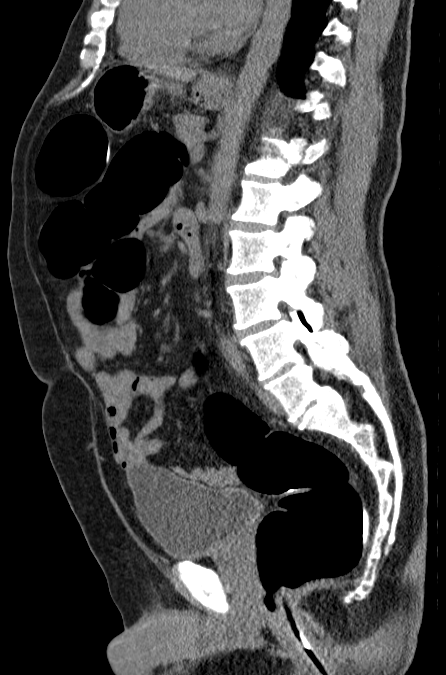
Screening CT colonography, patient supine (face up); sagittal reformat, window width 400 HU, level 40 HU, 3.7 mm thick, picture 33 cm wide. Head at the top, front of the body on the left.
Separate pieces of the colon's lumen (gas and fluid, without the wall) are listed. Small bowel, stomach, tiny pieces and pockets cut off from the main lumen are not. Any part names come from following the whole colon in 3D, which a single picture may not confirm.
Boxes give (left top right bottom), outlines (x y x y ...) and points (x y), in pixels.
The plane lies 2 cm left of the midline. 5 separate pieces of colon lumen.
| Part | Place | Width | Content |
| --- | --- | --- | --- |
| transverse colon | (37 116 106 194) | 4.2 cm | gas, with bright residue at its wall |
| sigmoid colon | outline (147 132 165 136 179 145 180 151 173 157 181 168 180 176 164 181 163 196 149 209 138 211 136 222 129 229 111 236 103 249 85 263 77 264 72 274 57 274 41 247 45 225 68 202 78 202 89 213 87 196 104 182 124 147) | 4.3 cm | no fluid |
| sigmoid colon | (86 281 115 319) | 2.1 cm | filled with gas |
| sigmoid colon | (94 241 142 290) | 3.1 cm | gas only |
| stretch from the rectum to the sigmoid colon | outline (216 397 231 400 263 423 266 431 261 441 274 434 285 434 324 450 342 466 346 476 340 482 356 495 360 508 360 548 347 570 306 578 295 586 281 579 270 589 264 585 259 561 261 525 276 512 289 513 290 508 281 504 286 498 314 493 321 487 301 485 270 492 249 485 240 474 240 463 227 459 209 434 208 406) | 5.8 cm | gas, with bright residue at its wall |